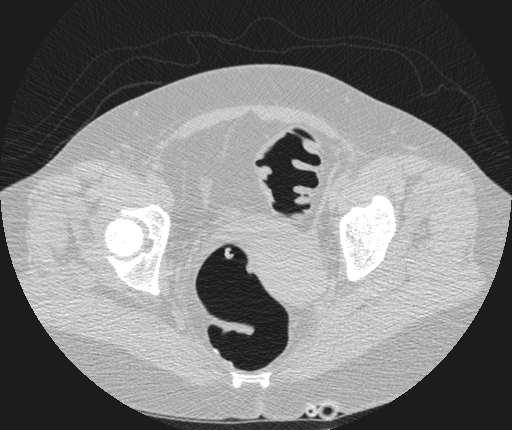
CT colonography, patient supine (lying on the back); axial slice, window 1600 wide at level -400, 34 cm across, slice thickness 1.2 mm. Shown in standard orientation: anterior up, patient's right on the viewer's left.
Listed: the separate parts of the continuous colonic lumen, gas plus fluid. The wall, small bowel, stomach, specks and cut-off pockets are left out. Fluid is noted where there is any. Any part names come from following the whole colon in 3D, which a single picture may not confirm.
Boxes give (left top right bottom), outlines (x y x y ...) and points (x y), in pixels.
The slice lies about 11 cm below the top of the iliac crests. Colon lumen: 2 pieces.
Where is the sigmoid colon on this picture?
Near the midline, outline (287 133 298 137 303 149 316 155 319 163 312 164 298 158 290 159 295 169 315 173 317 184 313 187 294 185 291 189 299 195 292 200 293 202 297 206 309 205 300 211 285 213 274 208 276 200 272 189 265 181 273 172 271 167 266 164 258 165 256 162 263 159), 1.7 cm wide.
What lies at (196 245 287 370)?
Rectum near the sigmoid colon, 3.6 cm wide.